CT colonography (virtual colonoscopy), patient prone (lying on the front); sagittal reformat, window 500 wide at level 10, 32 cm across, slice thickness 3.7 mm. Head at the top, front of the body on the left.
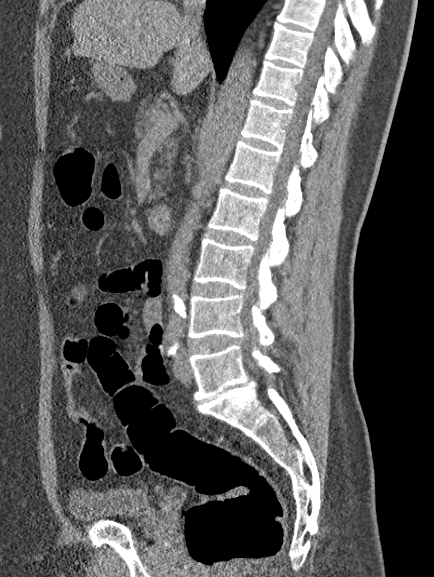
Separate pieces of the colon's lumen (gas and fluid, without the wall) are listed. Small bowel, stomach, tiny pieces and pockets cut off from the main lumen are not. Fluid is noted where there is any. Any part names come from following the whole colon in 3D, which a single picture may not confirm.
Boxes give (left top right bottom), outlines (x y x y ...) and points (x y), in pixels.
The plane lies in the midline. The open lumen of the colon shows in 2 places.
Transverse colon at (55 150 92 203): 2.5 cm wide. Stretch from the rectum to the sigmoid colon at outline (131 388 141 388 155 400 147 410 160 405 169 413 173 426 167 434 182 431 236 458 264 480 281 511 271 516 281 529 278 549 257 557 233 555 211 562 193 557 187 538 187 514 193 508 208 506 209 502 224 504 255 491 252 486 239 483 222 492 200 492 196 483 155 469 146 453 134 444 128 431 130 422 125 424 117 410 118 395): 4.3 cm wide.